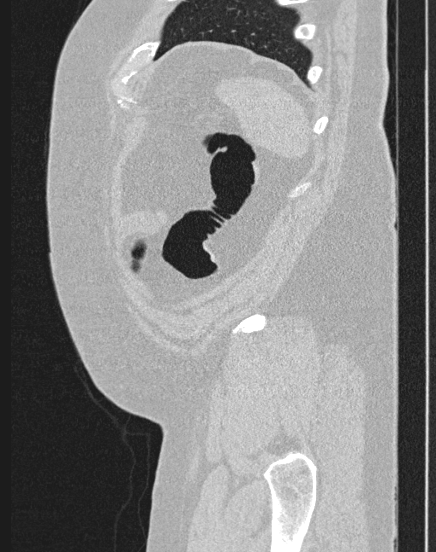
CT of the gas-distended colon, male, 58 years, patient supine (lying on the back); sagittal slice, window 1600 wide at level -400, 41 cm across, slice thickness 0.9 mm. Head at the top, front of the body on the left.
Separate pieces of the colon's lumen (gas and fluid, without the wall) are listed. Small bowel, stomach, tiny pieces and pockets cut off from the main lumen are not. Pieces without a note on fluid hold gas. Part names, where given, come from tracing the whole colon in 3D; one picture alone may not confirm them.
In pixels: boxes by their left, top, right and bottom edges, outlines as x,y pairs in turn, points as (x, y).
The plane lies 14 cm left of the midline. The open lumen of the colon shows in 3 places.
Sigmoid colon at (l=132, t=246, r=143, b=258): 0.8 cm wide. Descending colon at outline (195,211,209,211,222,220,211,215,210,217,220,225,214,225,213,232,207,232,205,239,201,241,202,249,216,267,208,275,195,278,185,275,163,255,163,247,172,226,186,213): 3.5 cm wide. Descending colon at (l=206, t=133, r=257, b=217): 3.9 cm wide, under 5% fluid, up to 6 mm deep, fluid at (l=252, t=166, r=257, b=176).